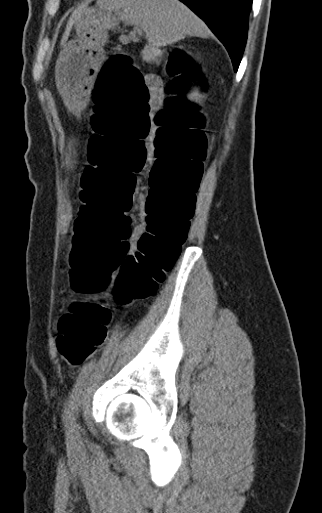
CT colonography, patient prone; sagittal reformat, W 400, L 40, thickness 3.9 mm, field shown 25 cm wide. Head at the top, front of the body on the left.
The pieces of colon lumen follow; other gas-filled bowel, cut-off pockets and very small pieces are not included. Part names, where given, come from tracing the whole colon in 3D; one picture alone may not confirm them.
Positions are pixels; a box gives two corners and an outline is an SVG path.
The plane lies 8 cm left of the midline. The open lumen of the colon shows in 4 places.
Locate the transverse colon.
Outline M120 55L141 76L147 92L148 130L144 136L135 137L142 141L145 157L139 170L128 171L134 184L130 206L121 214L129 219V233L118 240L127 243V248L101 288L80 291L72 281L70 272L77 268L70 257L76 220L81 207L88 204L81 198L85 189L82 178L87 167H99L89 160L90 139L95 135L106 136L92 125L91 119L97 114L94 106L101 104L95 101L94 91L103 69Z, 3.8 cm wide, gas-filled, no fluid.
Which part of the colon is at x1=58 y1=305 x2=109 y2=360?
Sigmoid colon near the descending colon, 2.6 cm wide, gas-filled, no fluid.
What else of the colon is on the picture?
Descending colon near the sigmoid colon, outline M175 98L200 116L201 126L185 129L200 130L206 143L203 159L188 158L202 164L196 189L187 191L194 196L193 212L177 256L169 268L159 267L162 280L148 274L155 289L122 301L115 291L124 263L131 257L138 265L136 254L146 256L138 246L141 238L157 236L147 229L146 204L150 190L159 189L149 181L156 161L167 159L155 152L158 130L167 126L156 119Z, 3.3 cm wide, gas only.
Splenic flexure, x1=168 y1=51 x2=187 y2=73, 1.3 cm wide, gas-filled, no fluid.